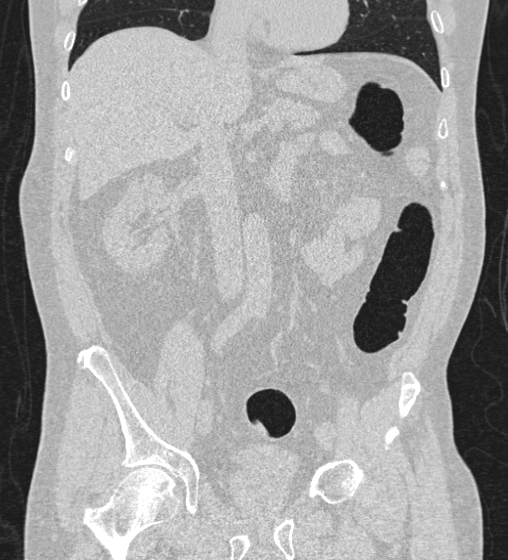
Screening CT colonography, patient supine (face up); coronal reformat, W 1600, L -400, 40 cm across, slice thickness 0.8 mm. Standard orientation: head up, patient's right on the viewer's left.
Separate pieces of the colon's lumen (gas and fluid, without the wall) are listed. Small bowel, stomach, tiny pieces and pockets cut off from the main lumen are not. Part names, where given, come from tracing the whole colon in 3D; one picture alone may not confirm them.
Boxes give (left top right bottom), outlines (x y x y ...) and points (x y), in pixels.
The open lumen of the colon shows in 3 places.
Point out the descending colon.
On the patient's left, (349 83 402 151), 3.7 cm wide, gas-filled, no fluid; descending colon near the sigmoid colon, on the patient's left, outline (411 204 424 207 430 217 433 237 426 269 414 293 407 300 400 300 406 307 397 338 375 351 365 351 355 341 355 318 367 301 390 235 402 230 398 226 401 214), 3.5 cm wide, gas-filled, no fluid.
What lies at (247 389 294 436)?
Upper rectum or lowest sigmoid colon, 2.7 cm wide, filled with gas.